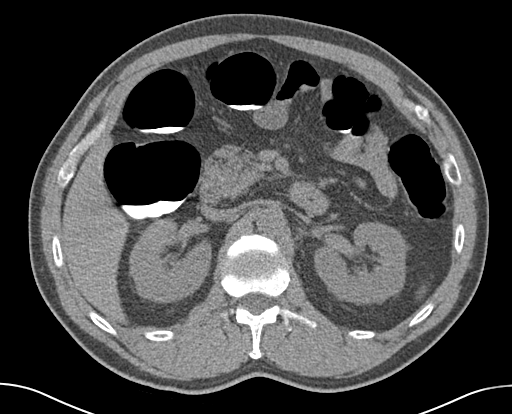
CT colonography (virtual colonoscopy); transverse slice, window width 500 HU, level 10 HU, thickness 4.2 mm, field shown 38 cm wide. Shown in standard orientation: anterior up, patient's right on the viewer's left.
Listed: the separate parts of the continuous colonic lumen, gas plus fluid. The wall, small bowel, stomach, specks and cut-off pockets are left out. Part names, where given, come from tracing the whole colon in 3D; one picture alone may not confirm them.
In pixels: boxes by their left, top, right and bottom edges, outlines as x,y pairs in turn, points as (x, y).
Patient supine (lying on the back): fluid settles along the back wall.
Height: about 10 cm above the top of the iliac crests. 5 separate pieces of colon lumen.
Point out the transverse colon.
On the patient's right, (l=124, t=70, r=193, b=133), 4.3 cm wide, about 5% fluid, tagged (1030 HU), up to 6 mm deep, fluid at (l=145, t=126, r=185, b=133); near the midline, (l=211, t=53, r=273, b=109), 4.0 cm wide, about 5% fluid, tagged bright, near 650 HU, up to 6 mm deep, fluid at (l=230, t=102, r=260, b=109); on the patient's left, (l=327, t=78, r=367, b=133), 1.9 cm wide, gas-filled, no fluid.
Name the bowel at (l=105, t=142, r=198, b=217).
Ascending colon near the hepatic flexure, 5.1 cm wide, 15% of it is fluid, tagged bright, near 1020 HU, up to 14 mm deep, fluid at (l=123, t=199, r=181, b=217).
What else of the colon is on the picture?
Descending colon, on the patient's left, outline (408,136,415,136,426,145,429,154,427,158,438,168,444,194,434,204,443,209,435,216,421,214,420,207,412,200,402,176,391,164,390,154,393,146), 2.8 cm wide, gas-filled, no fluid.